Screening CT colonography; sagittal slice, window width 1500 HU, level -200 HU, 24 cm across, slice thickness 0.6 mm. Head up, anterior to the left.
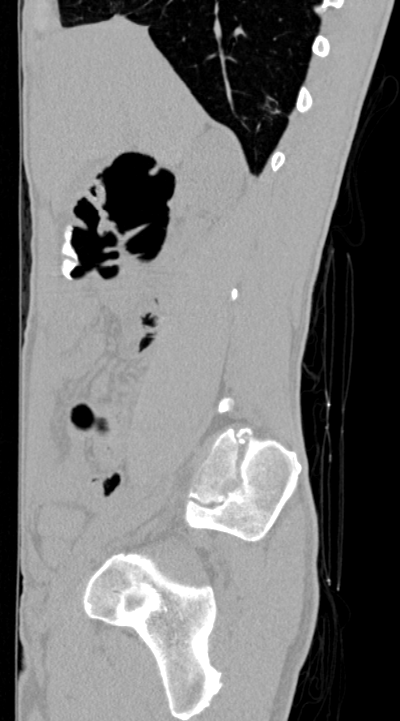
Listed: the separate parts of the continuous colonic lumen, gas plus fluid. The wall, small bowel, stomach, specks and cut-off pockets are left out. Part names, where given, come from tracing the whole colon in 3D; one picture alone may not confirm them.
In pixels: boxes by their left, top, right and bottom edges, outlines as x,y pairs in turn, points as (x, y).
Position: prone, as the fluid layers on the anterior side.
The plane lies 4 cm right of the midline. Colon lumen: 3 pieces.
Transverse colon running into the hepatic flexure at outline (82,198,97,211,99,218,95,228,96,234,103,237,110,232,115,237,114,245,105,245,101,252,116,252,117,257,109,257,98,263,100,267,116,266,117,271,111,277,103,277,96,266,85,270,78,277,66,277,63,273,64,263,71,260,63,252,66,228,72,226,84,231,88,228,84,220,74,212): 2.1 cm wide, fluid fills about 20%, contrast-tagged, about 770 HU, up to 9 mm deep, fluid at (l=63, t=226, r=77, b=277). Cecum at (l=72, t=405, r=93, b=427): 1.2 cm wide, gas-filled, no fluid. Hepatic flexure at outline (127,153,154,160,147,171,149,176,157,175,160,169,173,176,172,193,165,202,168,209,165,234,151,258,140,257,143,252,130,252,126,244,150,223,120,232,103,208,107,200,106,186,103,177,98,176): 3.3 cm wide, gas only.